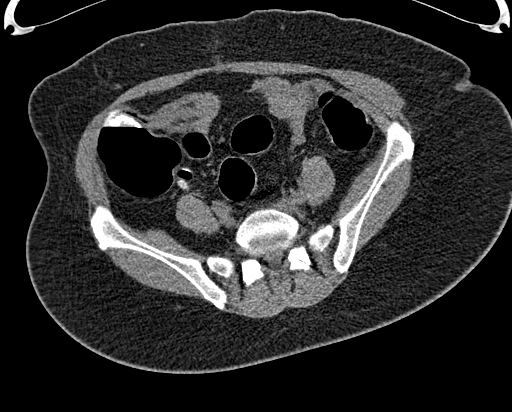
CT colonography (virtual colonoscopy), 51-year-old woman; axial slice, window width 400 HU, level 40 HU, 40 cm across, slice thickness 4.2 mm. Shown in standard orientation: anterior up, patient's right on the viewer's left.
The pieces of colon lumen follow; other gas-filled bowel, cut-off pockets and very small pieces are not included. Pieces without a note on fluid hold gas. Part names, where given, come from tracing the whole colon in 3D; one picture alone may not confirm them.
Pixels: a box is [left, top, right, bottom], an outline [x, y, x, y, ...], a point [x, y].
Position: prone (lying on the front), as the fluid layers on the front side.
Height: about 2 cm below the iliac crests. The open lumen of the colon shows in 4 places.
Cecum, on the patient's right, at [99, 116, 179, 194]: 4.5 cm wide, fluid fills about 10%, tagged (340 HU), up to 11 mm deep, fluid at [103, 116, 144, 129]. Sigmoid colon, near the midline, at [219, 160, 253, 199]: 2.5 cm wide. Sigmoid colon, near the midline, at [232, 117, 270, 151]: 2.5 cm wide. Sigmoid-descending junction, on the patient's left, at outline [338, 99, 359, 111, 363, 116, 364, 124, 369, 128, 369, 135, 359, 147, 350, 149, 340, 146, 334, 139, 332, 128, 323, 116, 324, 110, 334, 100]: 2.6 cm wide.